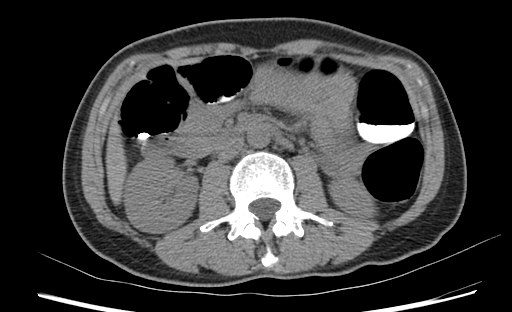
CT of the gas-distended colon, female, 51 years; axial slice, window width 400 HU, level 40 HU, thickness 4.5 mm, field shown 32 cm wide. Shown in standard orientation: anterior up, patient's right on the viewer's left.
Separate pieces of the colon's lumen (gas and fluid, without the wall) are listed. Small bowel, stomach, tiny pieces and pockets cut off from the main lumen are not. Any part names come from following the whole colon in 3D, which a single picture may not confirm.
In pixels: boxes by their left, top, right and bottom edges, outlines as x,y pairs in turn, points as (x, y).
The fluid lies against the posterior wall of the bowel, so the patient is supine (face up).
Level: about 6 cm above the iliac crests. 4 separate pieces of colon lumen.
Ascending colon near the right colic (hepatic) flexure, on the patient's right, at outline (163,68,171,70,176,86,184,98,184,105,180,108,172,99,166,98,164,105,177,114,175,126,154,133,145,130,139,132,123,114,125,100,141,82,150,88,156,87,158,81,148,76,153,70): 2.5 cm wide, filled with gas. Transverse colon running into the right colic (hepatic) flexure, on the patient's right, at (l=191, t=57, r=250, b=98): 2.2 cm wide, filled with gas. Transverse colon, on the patient's left, at (l=359, t=71, r=412, b=143): 2.8 cm wide, fluid fills about 30%, tagged bright, near 820 HU, up to 14 mm deep, fluid at (l=359, t=121, r=412, b=143). Descending colon, on the patient's left, at (l=363, t=139, r=421, b=199): 3.2 cm wide, gas-filled, no fluid.
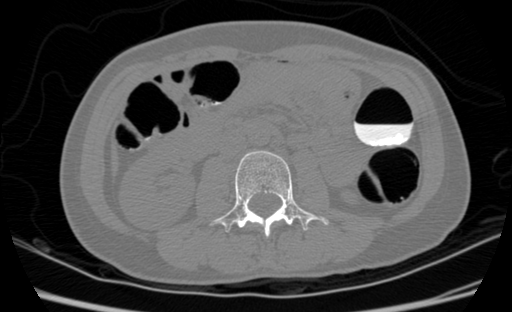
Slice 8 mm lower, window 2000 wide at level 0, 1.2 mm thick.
6 separate pieces of colon lumen.
Ascending colon, on the patient's right, at (l=117, t=125, r=138, b=147): 0.9 cm wide, filled with gas. Ascending colon near the right colic (hepatic) flexure, on the patient's right, at (l=125, t=83, r=179, b=135): 2.4 cm wide, filled with gas. Transverse colon running into the right colic (hepatic) flexure, on the patient's right, at (l=191, t=62, r=238, b=104): 2.3 cm wide, gas-filled, no fluid. Transverse colon, on the patient's left, at (l=355, t=89, r=412, b=145): 3.3 cm wide, fluid fills about 45%, tagged (880 HU), up to 16 mm deep, fluid at (l=355, t=121, r=412, b=145). Descending colon, on the patient's left, at (l=359, t=173, r=381, b=201): 0.8 cm wide, gas-filled, no fluid. Descending colon, on the patient's left, at (l=370, t=148, r=418, b=201): 2.3 cm wide, filled with gas.
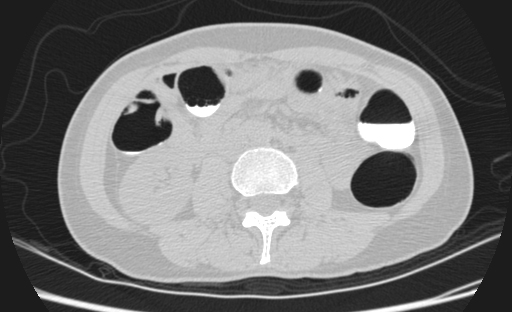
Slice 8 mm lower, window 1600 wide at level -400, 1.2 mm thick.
5 separate pieces of colon lumen.
Ascending colon, on the patient's right, at outline (156,102,159,105,154,113,154,125,160,127,162,120,168,122,171,125,169,134,164,139,139,150,126,150,117,147,113,140,113,132,122,114,128,115,136,112,139,108,138,103,153,104): 2.3 cm wide, gas, with bright residue at its wall. Transverse colon near the right colic (hepatic) flexure, on the patient's right, at (l=179, t=66, r=223, b=116): 2.4 cm wide, fluid fills about 20%, contrast-tagged, about 900 HU, up to 9 mm deep, fluid at (l=187, t=103, r=219, b=116). Transverse colon, on the patient's left, at (l=297, t=71, r=320, b=91): 1.2 cm wide, no fluid. Descending colon, on the patient's left, at (l=351, t=152, r=415, b=206): 3.2 cm wide, filled with gas. Transverse colon, on the patient's left, at (l=361, t=90, r=412, b=148): 2.9 cm wide, fluid fills about 50%, contrast-tagged, about 1310 HU, up to 18 mm deep, fluid at (l=361, t=120, r=412, b=148).